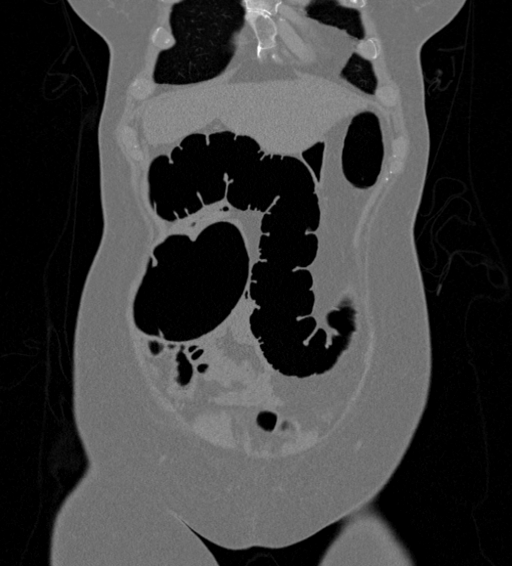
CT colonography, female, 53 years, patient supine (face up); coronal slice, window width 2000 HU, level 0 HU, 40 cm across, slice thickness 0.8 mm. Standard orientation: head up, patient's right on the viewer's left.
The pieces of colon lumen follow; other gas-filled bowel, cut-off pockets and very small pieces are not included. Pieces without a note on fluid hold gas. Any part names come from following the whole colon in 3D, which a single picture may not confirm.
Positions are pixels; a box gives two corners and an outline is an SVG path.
4 separate pieces of colon lumen.
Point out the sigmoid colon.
Near the midline, x1=258 y1=412 x2=275 y2=429, 1.3 cm wide.
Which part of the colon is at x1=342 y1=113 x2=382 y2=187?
Transverse colon near the splenic flexure, 3.1 cm wide.
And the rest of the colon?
Cecum, on the patient's right, x1=134 y1=222 x2=248 y2=340, 6.7 cm wide.
Transverse colon, across the midline, outline M223 132L234 134V140L253 139L256 152L263 153L260 161L269 155L294 158L310 174L319 215L316 228L303 233L314 234L316 250L310 263L291 269L311 276V310L295 317L315 321L302 344L321 329L327 349L341 335L328 315L344 307L353 311V330L321 373L280 372L251 329L250 316L261 308L250 294L251 282L257 283L252 269L268 260L260 257L261 236L270 235L261 229L262 220L280 195L264 211L249 203L237 208L227 198L234 179L225 171L223 197L205 204L197 190L201 207L194 212L184 207L186 215L179 217L173 210L175 218L168 220L151 203L149 171L155 159L165 156L173 164L172 151L181 150L187 136L202 134L208 145L211 134Z, 3.9 cm wide.